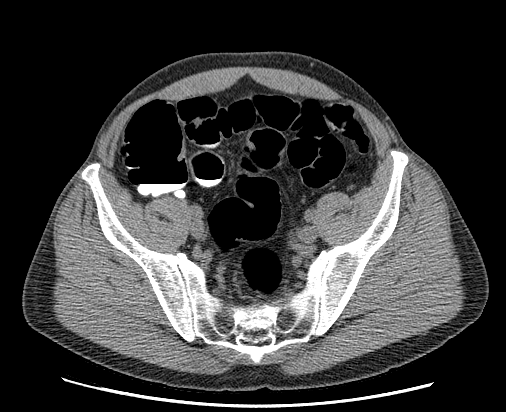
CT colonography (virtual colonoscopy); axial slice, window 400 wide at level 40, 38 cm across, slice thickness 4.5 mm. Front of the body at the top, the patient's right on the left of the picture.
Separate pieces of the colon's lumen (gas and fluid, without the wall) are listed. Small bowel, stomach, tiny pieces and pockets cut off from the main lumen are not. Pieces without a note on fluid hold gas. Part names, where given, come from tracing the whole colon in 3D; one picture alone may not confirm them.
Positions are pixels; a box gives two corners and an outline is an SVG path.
Position: supine, as the fluid layers on the back side.
The slice lies about 8 cm below the top of the iliac crests. 6 separate pieces of colon lumen.
| Part | Side | Place | Width | Content |
| --- | --- | --- | --- | --- |
| cecum | on the patient's right | x1=126 y1=101 x2=186 y2=196 | 3.7 cm | fluid fills about 10%, tagged (970 HU), up to 11 mm deep, fluid at x1=138 y1=182 x2=184 y2=196 |
| sigmoid colon | near the midline | x1=210 y1=178 x2=279 y2=246 | 2.7 cm | gas |
| upper rectum or lowest sigmoid colon | near the midline | x1=247 y1=252 x2=277 y2=288 | 2.1 cm | gas |
| sigmoid colon | near the midline | outline M267 130L280 135L283 141L276 145L275 162L271 165L265 166L256 157L260 156L261 152L253 141L252 137L255 132Z | 1.6 cm | gas |
| sigmoid colon near the descending colon | on the patient's left | x1=331 y1=106 x2=352 y2=124 | 1.0 cm | gas |
| sigmoid-descending junction | on the patient's left | x1=349 y1=126 x2=367 y2=151 | 0.8 cm | gas |